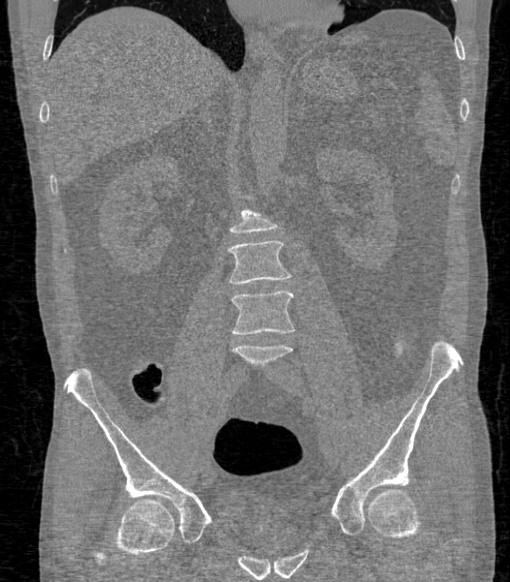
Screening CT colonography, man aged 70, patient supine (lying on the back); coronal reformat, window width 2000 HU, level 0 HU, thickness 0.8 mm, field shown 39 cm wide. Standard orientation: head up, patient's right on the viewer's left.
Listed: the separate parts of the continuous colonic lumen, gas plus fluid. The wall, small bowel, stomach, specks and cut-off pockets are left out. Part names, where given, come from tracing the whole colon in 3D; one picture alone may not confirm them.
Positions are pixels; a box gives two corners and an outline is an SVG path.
Colon lumen: one piece.
1. Sigmoid colon near the rectum, near the midline: x1=214 y1=419 x2=301 y2=475; 4.1 cm wide; gas-filled, no fluid.